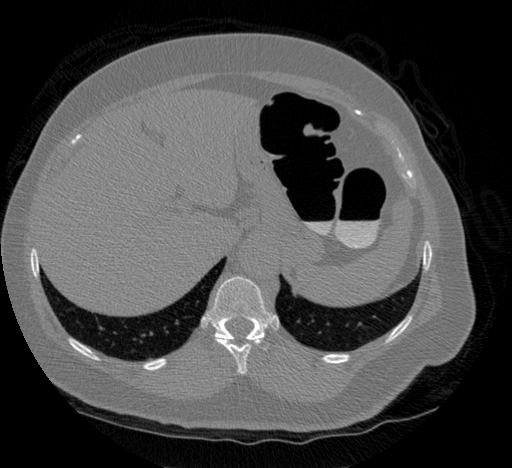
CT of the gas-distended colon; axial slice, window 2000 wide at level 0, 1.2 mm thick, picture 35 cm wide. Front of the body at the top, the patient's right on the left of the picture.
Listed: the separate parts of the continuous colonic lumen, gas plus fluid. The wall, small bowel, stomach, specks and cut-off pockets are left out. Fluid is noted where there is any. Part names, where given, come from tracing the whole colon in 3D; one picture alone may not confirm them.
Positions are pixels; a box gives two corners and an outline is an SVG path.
Patient supine (lying on the back): fluid settles along the posterior wall.
Level: about 15 cm above the iliac crests. The open lumen of the colon shows in one place.
| Part | Side | Place | Width | Content |
| --- | --- | --- | --- | --- |
| loop of colon | on the patient's left | outline M282 93L314 100L338 115V124L332 130L315 128L311 122L301 130L305 137L329 136L323 143H331L334 154L325 159H338L341 163L343 172L332 179L338 182L331 191L334 219L340 216L345 179L352 171L369 169L383 182L385 194L371 245L351 248L338 240L336 230L335 236L315 234L299 221L288 188L274 169L273 161L286 155L270 152L261 143L262 110Z | 3.3 cm | about 15% fluid, tagged (340 HU), up to 22 mm deep, fluid at x1=299 y1=217 x2=379 y2=248 |